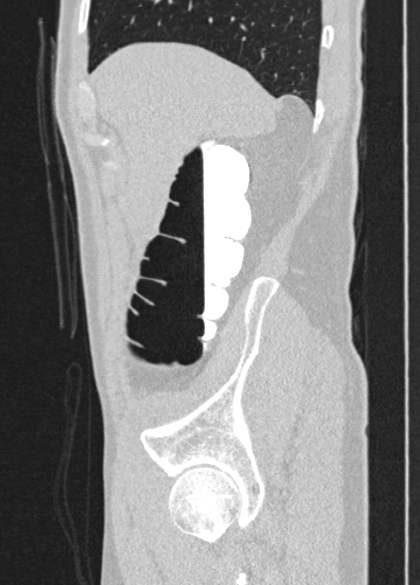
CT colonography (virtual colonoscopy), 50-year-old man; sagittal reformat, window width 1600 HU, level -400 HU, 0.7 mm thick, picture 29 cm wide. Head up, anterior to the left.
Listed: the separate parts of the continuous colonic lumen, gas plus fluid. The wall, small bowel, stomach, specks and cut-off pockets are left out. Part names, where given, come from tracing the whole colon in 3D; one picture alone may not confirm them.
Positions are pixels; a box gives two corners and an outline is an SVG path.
Patient supine (lying on the back): fluid settles along the posterior wall.
The plane lies 10 cm right of the midline. Colon lumen: one piece.
1. Right colic (hepatic) flexure running into the ascending colon: outline M202 146H229L247 163L243 194L250 223L236 238L241 264L224 287L226 308L212 320L214 335L197 359L151 362L131 348L144 346L128 334V312L139 314L132 306L134 294L155 305L138 292L140 279L168 283L141 275L153 239L187 242L162 233L160 225L168 203L180 205L170 198L179 168Z; 4.7 cm wide; about 40% fluid, contrast-tagged, about 890 HU, up to 35 mm deep, fluid at x1=200 y1=146 x2=250 y2=350.